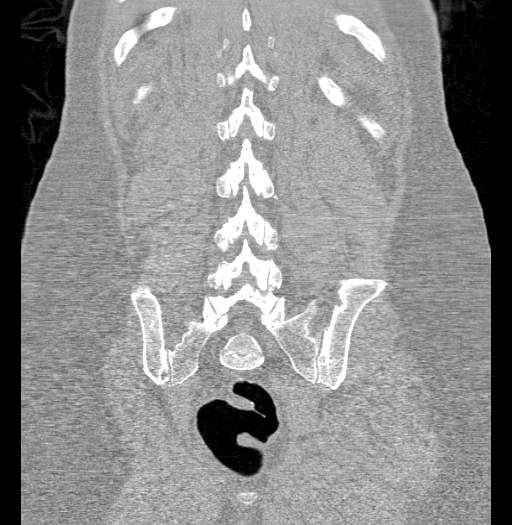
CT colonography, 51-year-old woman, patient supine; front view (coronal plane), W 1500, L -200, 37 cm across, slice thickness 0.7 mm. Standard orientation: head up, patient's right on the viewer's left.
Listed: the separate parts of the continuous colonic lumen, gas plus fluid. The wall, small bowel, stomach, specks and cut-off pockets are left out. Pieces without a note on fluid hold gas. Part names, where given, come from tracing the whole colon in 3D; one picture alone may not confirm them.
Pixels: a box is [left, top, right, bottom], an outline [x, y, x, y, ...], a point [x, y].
The open lumen of the colon shows in one place.
1. Rectosigmoid region, near the midline: outline [244, 382, 257, 385, 268, 394, 277, 421, 276, 428, 264, 441, 247, 431, 235, 435, 238, 447, 253, 449, 260, 455, 260, 465, 249, 474, 236, 471, 216, 457, 198, 428, 197, 417, 204, 405, 220, 400, 234, 409, 251, 410, 265, 418, 252, 400, 233, 390, 235, 384]; 2.9 cm wide.